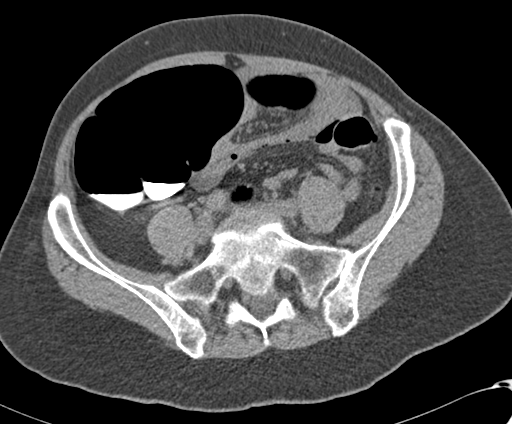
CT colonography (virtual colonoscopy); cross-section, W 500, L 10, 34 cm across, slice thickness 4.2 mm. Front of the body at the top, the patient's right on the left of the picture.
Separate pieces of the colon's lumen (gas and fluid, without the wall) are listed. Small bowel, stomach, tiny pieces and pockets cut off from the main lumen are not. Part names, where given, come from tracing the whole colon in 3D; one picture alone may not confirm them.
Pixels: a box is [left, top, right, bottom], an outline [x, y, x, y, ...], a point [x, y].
Patient supine: fluid settles along the back wall.
Level: about 4 cm below the top of the iliac crests. 3 separate pieces of colon lumen.
Stretch from the ascending colon to the cecum, on the patient's right, at [76, 66, 241, 208]: 6.2 cm wide, 10% of it is fluid, contrast-tagged, about 660 HU, up to 13 mm deep, fluid at [144, 180, 183, 200] and [89, 190, 142, 208]. Transverse colon, near the midline, at [253, 77, 310, 105]: 1.7 cm wide, filled with gas. Sigmoid colon, on the patient's left, at [335, 118, 371, 145]: 1.6 cm wide, gas only.